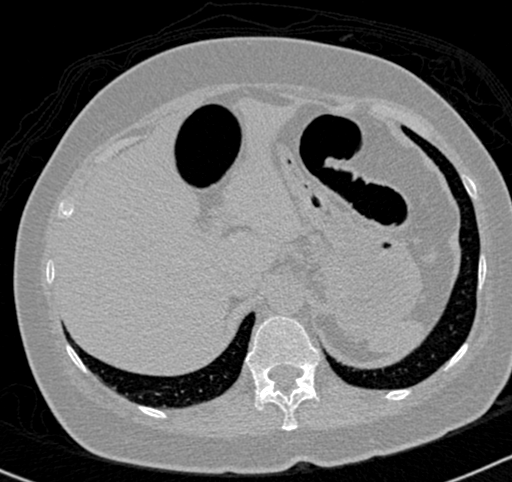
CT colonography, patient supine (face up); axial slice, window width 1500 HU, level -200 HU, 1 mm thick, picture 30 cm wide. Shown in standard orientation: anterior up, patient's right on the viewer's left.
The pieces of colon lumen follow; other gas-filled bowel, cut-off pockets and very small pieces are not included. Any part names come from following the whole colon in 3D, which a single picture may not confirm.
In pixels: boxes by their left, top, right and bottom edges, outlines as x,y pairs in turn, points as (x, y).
Level: about 15 cm above the top of the iliac crests. Colon lumen: 2 pieces.
Right colic (hepatic) flexure, on the patient's right, at (l=175, t=105, r=240, b=186): 3.6 cm wide, no fluid. Splenic flexure, on the patient's left, at outline (323,115,344,118,355,124,360,140,349,158,328,155,321,166,350,173,352,182,360,178,365,185,392,189,405,204,406,213,401,222,384,224,367,217,307,168,300,153,301,138,306,128): 2.4 cm wide, gas-filled, no fluid.
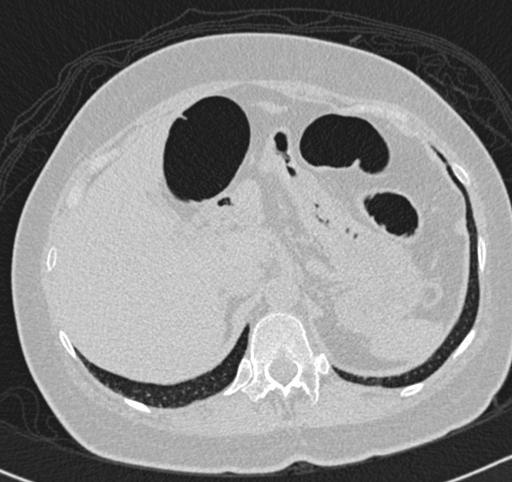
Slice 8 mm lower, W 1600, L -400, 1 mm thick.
Colon lumen: 3 pieces.
Right colic (hepatic) flexure, on the patient's right, at (l=164, t=96, r=249, b=200): 4.4 cm wide, gas only. Transverse colon near the splenic flexure, on the patient's left, at (l=300, t=114, r=387, b=172): 3.0 cm wide, no fluid. Descending colon running into the splenic flexure, on the patient's left, at (l=365, t=193, r=417, b=234): 1.9 cm wide, gas only.
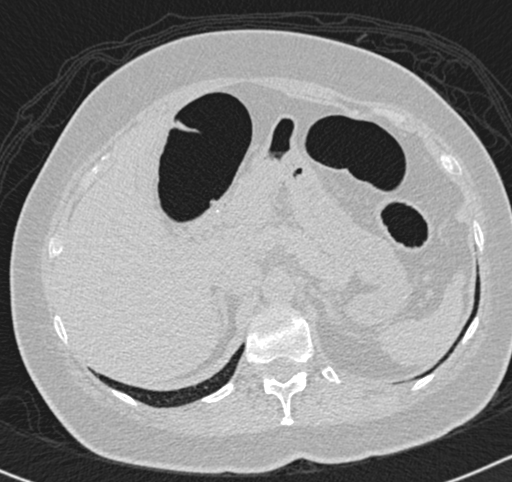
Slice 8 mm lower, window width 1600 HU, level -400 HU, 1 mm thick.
3 separate pieces of colon lumen.
Right colic (hepatic) flexure, on the patient's right, at (l=158, t=93, r=251, b=220): 4.1 cm wide, filled with gas. Transverse colon near the splenic flexure, on the patient's left, at (l=306, t=116, r=404, b=189): 3.1 cm wide, gas-filled, no fluid. Descending colon near the splenic flexure, on the patient's left, at (l=381, t=203, r=426, b=246): 2.0 cm wide, gas-filled, no fluid.